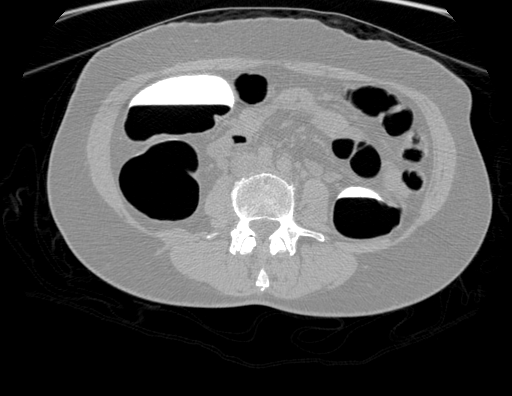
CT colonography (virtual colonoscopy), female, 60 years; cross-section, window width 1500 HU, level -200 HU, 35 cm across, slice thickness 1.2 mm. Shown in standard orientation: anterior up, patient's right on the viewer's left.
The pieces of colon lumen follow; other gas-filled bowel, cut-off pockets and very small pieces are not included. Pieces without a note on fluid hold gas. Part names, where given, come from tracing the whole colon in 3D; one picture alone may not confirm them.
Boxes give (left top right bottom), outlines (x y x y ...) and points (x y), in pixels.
The fluid lies against the anterior wall of the bowel, so the patient is prone.
Level: about 3 cm above the top of the iliac crests. Colon lumen: 3 pieces.
1. Ascending colon, on the patient's right: (119 141 198 219); 4.3 cm wide.
2. Transverse colon, on the patient's right: (125 75 231 139); 3.9 cm wide; fluid fills about 50%, tagged (980 HU), up to 23 mm deep, fluid at (130 75 231 107).
3. Descending colon, on the patient's left: (334 187 399 237); 3.4 cm wide; fluid fills about 15%, tagged (1200 HU), up to 12 mm deep, fluid at (338 187 382 203).
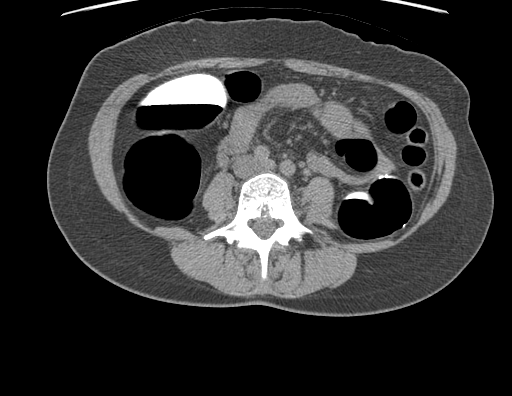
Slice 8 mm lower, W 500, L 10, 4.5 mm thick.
The open lumen of the colon shows in 3 places.
1. Ascending colon, on the patient's right: (124 138 199 218); 3.9 cm wide.
2. Transverse colon, on the patient's right: (138 75 223 126); 3.5 cm wide; fluid fills about 55%, contrast-tagged, about 1000 HU, up to 23 mm deep, fluid at (143 75 223 107).
3. Descending colon, on the patient's left: (340 179 410 237); 2.3 cm wide; about 5% fluid, tagged bright, near 860 HU, up to 7 mm deep, fluid at (345 193 366 202).
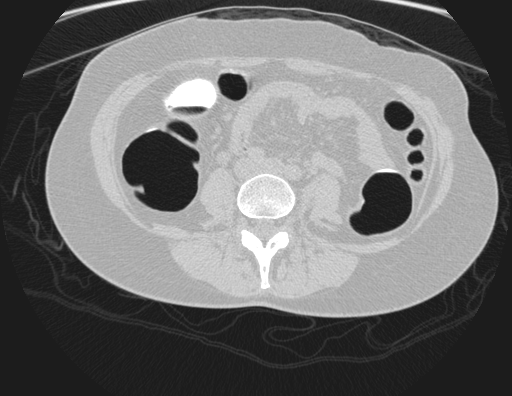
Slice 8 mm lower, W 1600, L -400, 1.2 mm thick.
Colon lumen: 4 pieces.
1. Ascending colon, on the patient's right: (123 131 198 210); 3.9 cm wide.
2. Ascending colon, on the patient's right: (169 122 196 140); 0.8 cm wide.
3. Transverse colon, on the patient's right: (172 79 208 110); 1.9 cm wide; fluid-filled, almost no gas, tagged bright, near 1040 HU.
4. Descending colon, on the patient's left: (350 168 411 234); 3.1 cm wide; under 5% fluid, tagged (490 HU), up to 4 mm deep, fluid at (379 168 396 173).